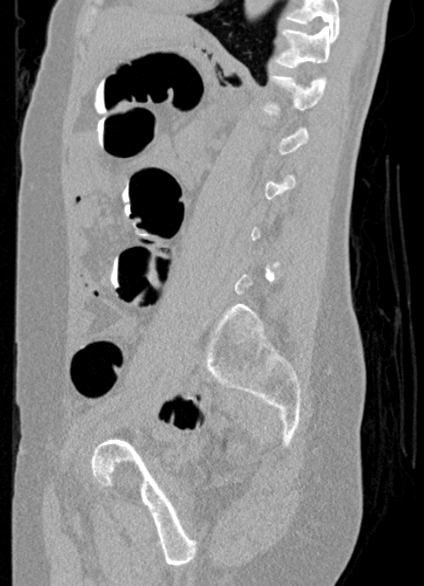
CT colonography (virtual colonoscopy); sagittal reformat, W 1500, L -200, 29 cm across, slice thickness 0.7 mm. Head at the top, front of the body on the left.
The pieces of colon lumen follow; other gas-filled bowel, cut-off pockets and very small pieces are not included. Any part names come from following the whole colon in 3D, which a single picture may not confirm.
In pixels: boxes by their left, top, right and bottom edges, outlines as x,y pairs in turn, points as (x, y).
Position: prone (face down), as the fluid layers on the anterior side.
The plane lies 3 cm left of the midline. 6 separate pieces of colon lumen.
| Part | Place | Width | Content |
| --- | --- | --- | --- |
| colonic loop | (l=71, t=342, r=121, b=397) | 2.8 cm | gas-filled, no fluid |
| colonic loop | outline (157,53,175,54,195,69,202,83,199,100,189,109,176,107,174,90,169,87,162,101,154,102,148,93,146,101,137,101,132,94,130,101,124,97,106,108,108,117,140,108,154,118,152,138,142,149,131,156,113,155,99,142,96,90,102,80,115,75,120,67) | 2.9 cm | about 10% fluid, contrast-tagged, about 850 HU, up to 10 mm deep, fluid at (l=94, t=80, r=108, b=144) |
| colonic loop | outline (134,247,144,248,149,253,143,276,156,291,157,297,152,303,141,304,145,301,147,287,130,301,120,297,113,288,111,277,114,261,123,251) | 2.2 cm | about 10% fluid, tagged bright, near 720 HU, up to 7 mm deep, fluid at (l=111, t=258, r=120, b=290) |
| colonic loop | (l=123, t=168, r=183, b=238) | 3.5 cm | 5% of it is fluid, tagged bright, near 740 HU, up to 6 mm deep, fluid at (l=123, t=180, r=131, b=217) |
| colonic loop | (l=157, t=257, r=168, b=280) | 0.7 cm | gas-filled, no fluid |
| colonic loop | (l=159, t=398, r=198, b=428) | 1.5 cm | filled with gas |